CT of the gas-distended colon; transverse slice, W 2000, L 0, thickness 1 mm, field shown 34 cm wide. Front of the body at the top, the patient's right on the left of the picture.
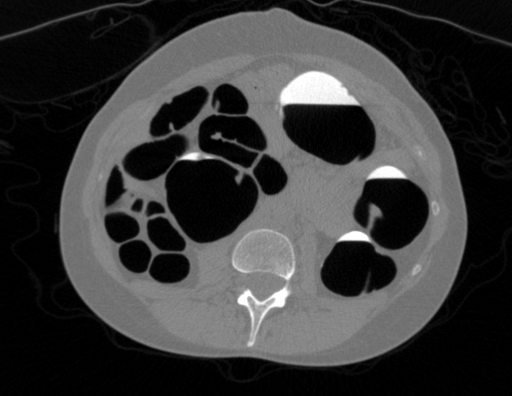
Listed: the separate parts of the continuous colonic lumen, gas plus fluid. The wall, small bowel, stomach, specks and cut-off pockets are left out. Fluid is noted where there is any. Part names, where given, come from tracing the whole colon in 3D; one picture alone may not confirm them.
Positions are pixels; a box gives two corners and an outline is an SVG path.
The fluid lies against the front wall of the bowel, so the patient is prone (lying on the front).
Height: about 6 cm above the iliac crests. Colon lumen: 4 pieces.
1. Colonic loop, on the patient's right: x1=166 y1=152 x2=257 y2=241; 4.6 cm wide; about 5% fluid, contrast-tagged, about 720 HU, up to 7 mm deep, fluid at x1=181 y1=152 x2=210 y2=161.
2. Colonic loop, on the patient's left: x1=280 y1=71 x2=374 y2=163; 4.8 cm wide; 35% of it is fluid, tagged bright, near 960 HU, up to 27 mm deep, fluid at x1=280 y1=71 x2=358 y2=110.
3. Colonic loop, on the patient's left: x1=322 y1=231 x2=395 y2=295; 3.0 cm wide; fluid fills about 10%, tagged (1130 HU), up to 8 mm deep, fluid at x1=337 y1=231 x2=369 y2=242.
4. Colonic loop, on the patient's left: x1=355 y1=166 x2=427 y2=248; 3.0 cm wide; fluid fills about 10%, contrast-tagged, about 980 HU, up to 10 mm deep, fluid at x1=367 y1=166 x2=406 y2=180.